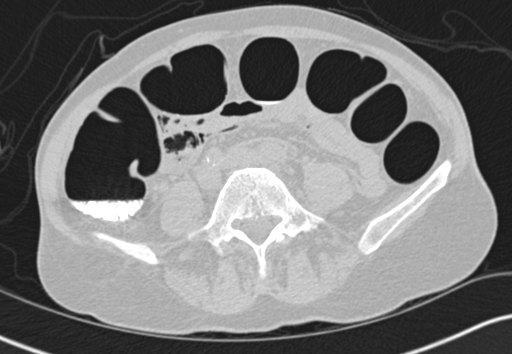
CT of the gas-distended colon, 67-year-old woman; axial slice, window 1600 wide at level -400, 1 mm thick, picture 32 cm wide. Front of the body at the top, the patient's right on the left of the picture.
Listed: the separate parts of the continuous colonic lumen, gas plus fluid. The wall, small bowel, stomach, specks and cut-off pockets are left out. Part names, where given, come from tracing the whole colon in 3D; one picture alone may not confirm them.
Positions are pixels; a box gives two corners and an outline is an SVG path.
Position: supine (face up), as the fluid layers on the posterior side.
Height: about 1 cm below the top of the iliac crests. Colon lumen: 6 pieces.
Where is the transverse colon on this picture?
On the patient's right, x1=141 y1=45 x2=226 y2=113, 3.5 cm wide, gas only; near the midline, x1=240 y1=38 x2=298 y2=104, 3.6 cm wide, under 5% fluid, tagged (450 HU), up to 3 mm deep, fluid at x1=258 y1=100 x2=279 y2=104; on the patient's left, x1=307 y1=50 x2=385 y2=112, 3.3 cm wide, gas only; on the patient's left, x1=351 y1=84 x2=406 y2=142, 2.6 cm wide, gas-filled, no fluid.
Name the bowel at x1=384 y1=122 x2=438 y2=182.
Sigmoid-descending junction, 2.9 cm wide, filled with gas.
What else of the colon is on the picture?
Stretch from the ascending colon to the cecum, on the patient's right, x1=65 y1=88 x2=159 y2=220, 4.0 cm wide, about 15% fluid, tagged (740 HU), up to 14 mm deep, fluid at x1=70 y1=198 x2=141 y2=220.
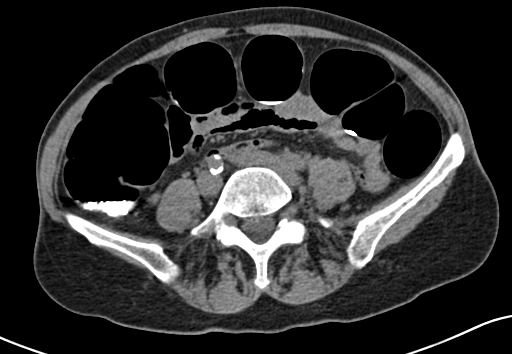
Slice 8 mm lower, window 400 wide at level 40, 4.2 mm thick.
Colon lumen: 7 pieces.
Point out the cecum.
Stretch from the ascending colon to the cecum, on the patient's right, x1=65 y1=85 x2=167 y2=214, 4.8 cm wide, about 5% fluid, tagged bright, near 480 HU, up to 11 mm deep, fluid at x1=75 y1=198 x2=133 y2=214; on the patient's right, x1=117 y1=67 x2=155 y2=94, 1.5 cm wide, no fluid.
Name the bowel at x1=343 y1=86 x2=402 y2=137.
Transverse colon, 2.2 cm wide, gas-filled; some tagged residue lies along the wall.
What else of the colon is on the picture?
Transverse colon, on the patient's right, x1=165 y1=43 x2=234 y2=112, 3.9 cm wide, gas-filled, no fluid.
Transverse colon, near the midline, x1=243 y1=36 x2=300 y2=104, 3.5 cm wide, a little fluid, tagged bright, near 380 HU, up to 3 mm deep, fluid at x1=260 y1=100 x2=282 y2=104.
Transverse colon, on the patient's left, x1=312 y1=50 x2=391 y2=112, 3.3 cm wide, gas only.
Sigmoid-descending junction, on the patient's left, x1=385 y1=112 x2=439 y2=175, 2.9 cm wide, gas-filled, no fluid.
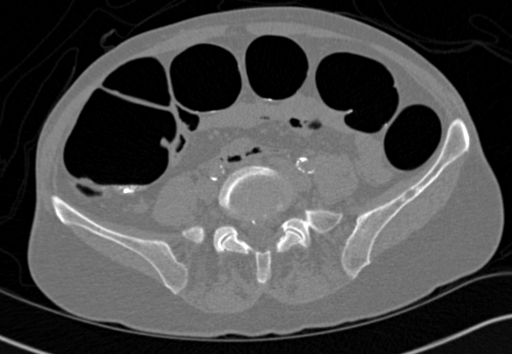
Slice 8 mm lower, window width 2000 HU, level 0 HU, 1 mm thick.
6 separate pieces of colon lumen.
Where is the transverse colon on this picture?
On the patient's right, x1=170 y1=44 x2=240 y2=110, 4.1 cm wide, gas only; near the midline, x1=246 y1=36 x2=307 y2=98, 3.7 cm wide, filled with gas; on the patient's left, x1=316 y1=53 x2=397 y2=132, 3.5 cm wide, gas-filled, no fluid.
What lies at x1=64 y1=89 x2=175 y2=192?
Stretch from the ascending colon to the cecum, 5.3 cm wide, under 5% fluid, tagged (380 HU), up to 6 mm deep, fluid at x1=110 y1=184 x2=145 y2=192.
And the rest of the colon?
Cecum, on the patient's right, outline M142 58L155 59L162 67L169 96L167 105L103 85L106 78L119 67Z, 2.5 cm wide, gas-filled, no fluid.
Sigmoid-descending junction, on the patient's left, x1=384 y1=105 x2=440 y2=169, 3.0 cm wide, no fluid.